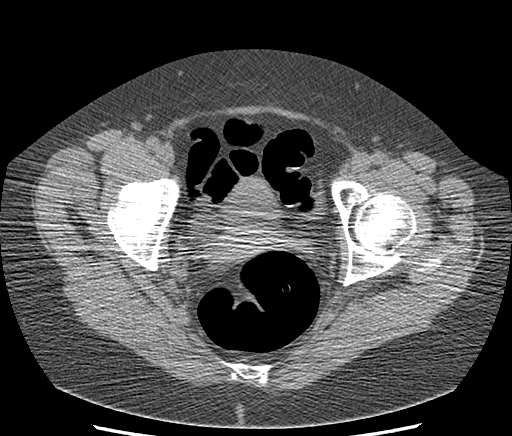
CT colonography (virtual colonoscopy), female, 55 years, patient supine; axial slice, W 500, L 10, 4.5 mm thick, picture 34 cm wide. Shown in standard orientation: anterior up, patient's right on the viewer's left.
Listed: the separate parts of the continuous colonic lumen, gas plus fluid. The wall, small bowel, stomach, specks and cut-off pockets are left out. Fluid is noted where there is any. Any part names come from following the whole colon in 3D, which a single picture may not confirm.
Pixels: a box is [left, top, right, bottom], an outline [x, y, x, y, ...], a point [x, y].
Height: about 13 cm below the iliac crests. 2 separate pieces of colon lumen.
1. Rectum near the sigmoid colon, across the midline: outline [282, 253, 298, 259, 314, 277, 318, 299, 307, 326, 270, 350, 231, 348, 213, 340, 198, 312, 203, 299, 212, 291, 224, 291, 233, 313, 249, 303, 266, 315, 268, 311, 244, 274, 258, 258]; 3.9 cm wide.
2. Sigmoid colon, near the midline: outline [292, 131, 305, 133, 312, 149, 310, 152, 299, 148, 297, 153, 303, 161, 299, 165, 285, 165, 282, 172, 287, 175, 298, 173, 295, 180, 300, 182, 307, 179, 309, 189, 304, 198, 285, 203, 281, 198, 281, 190, 275, 188, 267, 178, 263, 160, 268, 143, 277, 139, 279, 135]; 1.9 cm wide.